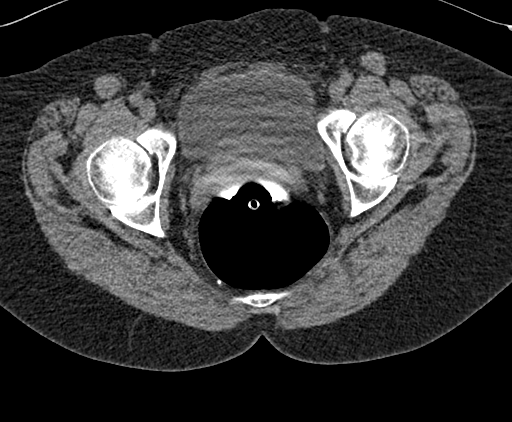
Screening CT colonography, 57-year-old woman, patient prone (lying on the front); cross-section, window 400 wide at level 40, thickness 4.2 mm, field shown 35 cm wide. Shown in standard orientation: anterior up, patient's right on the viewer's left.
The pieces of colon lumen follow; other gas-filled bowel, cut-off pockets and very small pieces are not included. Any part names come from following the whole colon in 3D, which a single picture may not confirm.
Positions are pixels; a box gives two corners and an outline is an SVG path.
Height: about 12 cm below the iliac crests. Colon lumen: one piece.
1. Rectum, across the midline: x1=201 y1=187 x2=327 y2=287; 5.6 cm wide; gas-filled; some tagged residue lies along the wall.
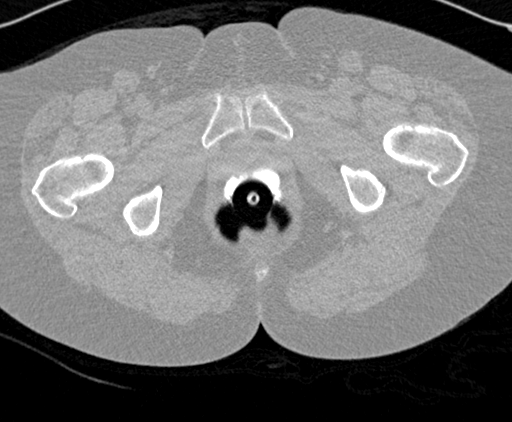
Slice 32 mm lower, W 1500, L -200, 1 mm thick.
The open lumen of the colon shows in 2 places.
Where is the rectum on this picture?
Near the midline, outline M249 182L259 183L266 187L272 198L271 206L264 216L265 223L262 227L254 228L243 222L237 228L235 239H233L222 232L221 225L217 221L219 219L217 215L220 210L229 205L232 208L234 207L233 196L236 189Z, 2.5 cm wide, gas-filled; some tagged residue lies along the wall; near the midline, x1=272 y1=206 x2=287 y2=226, 0.6 cm wide, filled with gas.